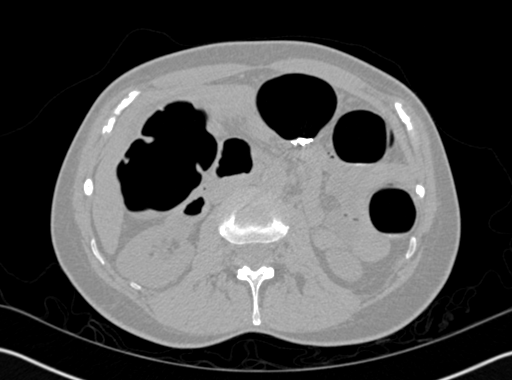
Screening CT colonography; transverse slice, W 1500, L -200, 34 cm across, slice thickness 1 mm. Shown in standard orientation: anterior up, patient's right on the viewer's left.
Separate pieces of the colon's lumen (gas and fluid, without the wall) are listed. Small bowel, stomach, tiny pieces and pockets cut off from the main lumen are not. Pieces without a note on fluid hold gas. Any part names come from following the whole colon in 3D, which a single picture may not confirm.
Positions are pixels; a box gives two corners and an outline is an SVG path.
Patient supine: fluid settles along the back wall.
Height: about 8 cm above the iliac crests. 4 separate pieces of colon lumen.
Right colic (hepatic) flexure running into the ascending colon, on the patient's right, at outline M176 102L189 103L204 114V128L216 143L214 158L206 169L198 162L194 164L200 180L184 199L151 218L135 219L125 203L118 166L121 161L125 165L129 162L125 154L136 140L146 144L154 141L153 136L142 133L144 125L157 111L162 112Z: 4.5 cm wide, under 5% fluid, not tagged, about 10 HU, up to 7 mm deep, fluid at x1=130 y1=209 x2=160 y2=219. Transverse colon, on the patient's left, at x1=257 y1=74 x2=336 y2=144: 4.3 cm wide, a little fluid, contrast-tagged, about 1930 HU, up to 5 mm deep, fluid at x1=290 y1=137 x2=312 y2=144. Transverse colon, on the patient's left, at x1=333 y1=111 x2=385 y2=162: 3.4 cm wide. Descending colon, on the patient's left, at x1=370 y1=189 x2=415 y2=237: 2.9 cm wide, under 5% fluid, up to 4 mm deep, fluid at x1=389 y1=232 x2=399 y2=237.